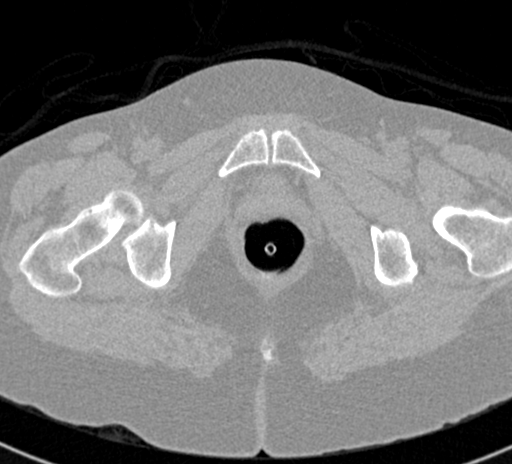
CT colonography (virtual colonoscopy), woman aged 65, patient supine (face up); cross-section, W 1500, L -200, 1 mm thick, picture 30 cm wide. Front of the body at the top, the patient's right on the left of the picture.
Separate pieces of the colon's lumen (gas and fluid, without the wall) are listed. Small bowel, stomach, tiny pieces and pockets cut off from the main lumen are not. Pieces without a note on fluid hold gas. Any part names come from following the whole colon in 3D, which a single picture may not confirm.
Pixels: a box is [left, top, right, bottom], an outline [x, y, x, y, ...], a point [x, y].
The slice lies about 15 cm below the top of the iliac crests. The open lumen of the colon shows in one place.
1. Rectum, near the midline: [245, 220, 303, 269]; 2.7 cm wide.